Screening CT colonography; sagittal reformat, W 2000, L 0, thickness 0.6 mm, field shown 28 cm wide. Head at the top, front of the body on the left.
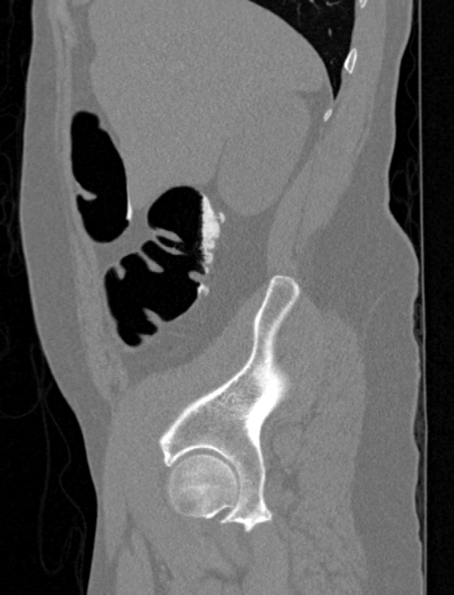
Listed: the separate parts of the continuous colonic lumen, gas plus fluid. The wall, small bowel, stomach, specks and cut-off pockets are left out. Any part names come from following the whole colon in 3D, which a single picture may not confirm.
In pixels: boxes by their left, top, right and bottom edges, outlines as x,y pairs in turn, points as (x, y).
Position: supine, as the fluid layers on the back side.
The plane lies 6 cm right of the midline. 2 separate pieces of colon lumen.
1. Transverse colon: (l=71, t=112, r=131, b=241); 2.9 cm wide; a little fluid, contrast-tagged, about 660 HU, up to 4 mm deep, fluid at (l=125, t=204, r=131, b=221).
2. Hepatic flexure running into the cecum-ascending junction: outline (181,187,204,193,219,219,218,235,209,250,212,258,196,260,205,264,207,271,200,268,187,272,190,280,198,282,191,304,170,319,143,306,145,318,155,330,151,334,138,333,139,342,129,344,121,337,118,320,110,308,106,275,112,269,122,280,127,271,121,260,132,253,144,261,149,271,163,272,164,268,142,249,147,242,171,255,187,254,161,242,158,236,184,242,173,230,151,226,148,218,149,210,162,194); 2.8 cm wide; about 10% fluid, tagged (650 HU), up to 13 mm deep, fluid at (l=198, t=192, r=219, b=259).